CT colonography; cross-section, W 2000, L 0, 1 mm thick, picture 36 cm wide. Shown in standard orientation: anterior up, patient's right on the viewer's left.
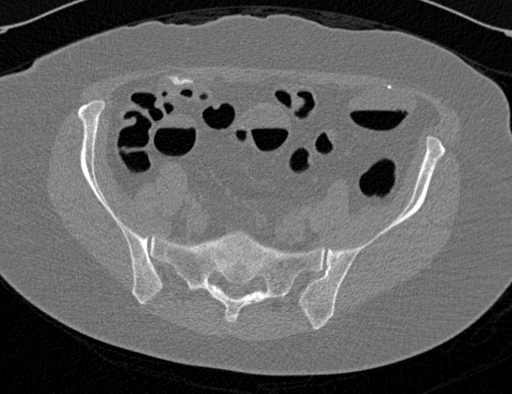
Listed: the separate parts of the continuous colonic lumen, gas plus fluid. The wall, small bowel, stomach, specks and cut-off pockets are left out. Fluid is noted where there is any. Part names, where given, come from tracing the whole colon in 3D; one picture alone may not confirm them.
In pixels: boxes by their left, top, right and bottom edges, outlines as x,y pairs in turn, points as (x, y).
Patient prone (face down): fluid settles along the anterior wall.
Height: about 4 cm below the iliac crests. The open lumen of the colon shows in 4 places.
Sigmoid colon, on the patient's right, at (l=154, t=114, r=194, b=154): 2.4 cm wide, fluid fills about 25%, untagged (20 HU), up to 12 mm deep, fluid at (l=163, t=114, r=193, b=130). Sigmoid colon, near the midline, at (l=241, t=103, r=287, b=150): 2.7 cm wide, fluid fills about 65%, untagged (40 HU), up to 20 mm deep, fluid at (l=241, t=103, r=287, b=130). Sigmoid colon, on the patient's left, at (l=350, t=84, r=408, b=129): 3.1 cm wide, fluid fills about 65%, untagged (30 HU), up to 20 mm deep, fluid at (l=350, t=84, r=408, b=112). Junction of the sigmoid and descending colon, on the patient's left, at (l=360, t=160, r=393, b=195): 1.9 cm wide.
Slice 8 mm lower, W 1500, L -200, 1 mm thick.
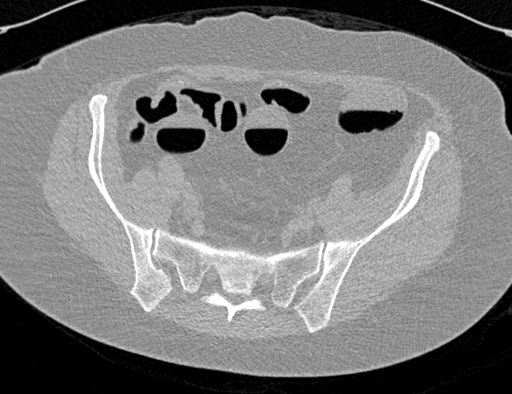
3 separate pieces of colon lumen.
Sigmoid colon, on the patient's right, at (l=157, t=113, r=204, b=151): 2.4 cm wide, fluid fills about 30%, not tagged, about 10 HU, up to 12 mm deep, fluid at (l=168, t=113, r=201, b=129). Sigmoid colon, near the midline, at (l=245, t=105, r=288, b=154): 2.8 cm wide, 45% of it is fluid, untagged (30 HU), up to 18 mm deep, fluid at (l=248, t=105, r=288, b=130). Sigmoid colon, on the patient's left, at (l=339, t=81, r=403, b=132): 2.8 cm wide, 60% of it is fluid, not tagged, about 30 HU, up to 23 mm deep, fluid at (l=339, t=81, r=403, b=113).
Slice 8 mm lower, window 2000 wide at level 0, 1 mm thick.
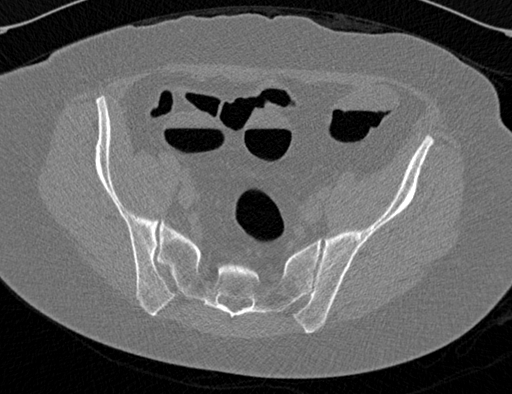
Colon lumen: 4 pieces.
Sigmoid colon, on the patient's right, at (l=165, t=110, r=222, b=151): 2.8 cm wide, about 40% fluid, untagged (30 HU), up to 15 mm deep, fluid at (l=165, t=110, r=213, b=130). Sigmoid colon, near the midline, at (l=237, t=191, r=283, b=240): 2.8 cm wide. Sigmoid colon, near the midline, at (l=245, t=106, r=290, b=159): 3.2 cm wide, 40% of it is fluid, not tagged, about 30 HU, up to 18 mm deep, fluid at (l=247, t=106, r=290, b=130). Sigmoid colon, on the patient's left, at (l=330, t=84, r=390, b=141): 3.0 cm wide, 50% of it is fluid, not tagged, about 30 HU, up to 20 mm deep, fluid at (l=333, t=84, r=390, b=112).